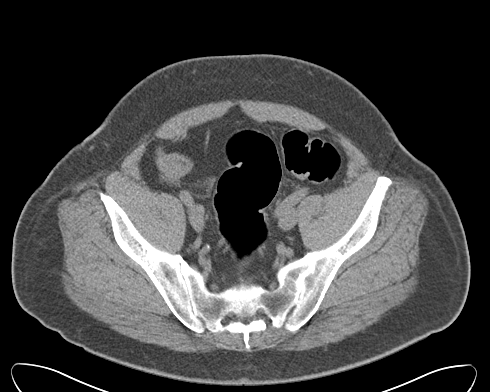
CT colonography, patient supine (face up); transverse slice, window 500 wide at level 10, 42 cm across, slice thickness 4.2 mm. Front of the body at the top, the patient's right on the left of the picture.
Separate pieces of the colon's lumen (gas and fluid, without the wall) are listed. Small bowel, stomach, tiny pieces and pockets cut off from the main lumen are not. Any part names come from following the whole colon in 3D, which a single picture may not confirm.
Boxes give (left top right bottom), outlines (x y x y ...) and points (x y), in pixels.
Height: about 8 cm below the top of the iliac crests. Colon lumen: 2 pieces.
Sigmoid colon near the rectum, near the midline, at (216 132 280 248): 4.0 cm wide, no fluid. Sigmoid colon, on the patient's left, at outline (294 131 305 136 306 141 302 148 306 149 307 155 310 154 312 143 316 140 320 141 320 149 323 149 326 144 333 149 338 163 331 174 318 180 311 178 311 172 307 169 297 172 293 168 287 167 283 141 285 136): 2.4 cm wide, no fluid.
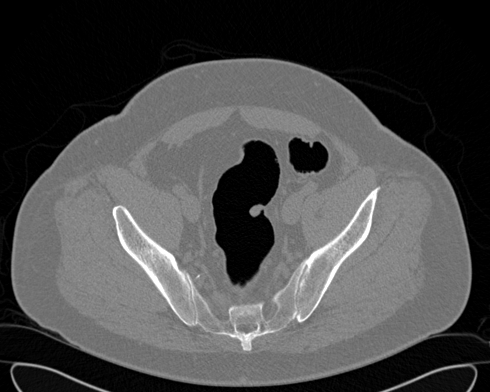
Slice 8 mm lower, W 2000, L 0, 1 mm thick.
2 separate pieces of colon lumen.
Rectum near the sigmoid colon, near the midline, at outline (251 141 260 141 272 149 279 173 270 199 248 209 253 218 262 211 272 228 273 243 256 271 241 284 232 281 227 271 225 251 216 239 212 201 221 177 242 162 244 146): 4.1 cm wide, no fluid. Sigmoid colon, on the patient's left, at (289 138 327 172): 2.0 cm wide, no fluid.
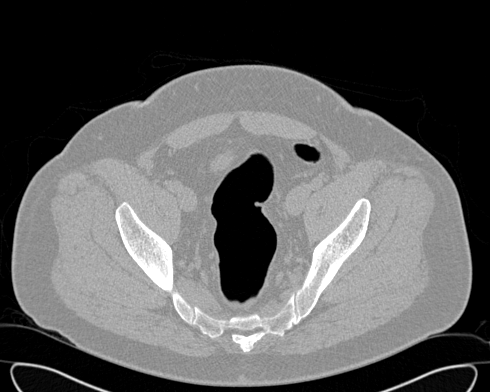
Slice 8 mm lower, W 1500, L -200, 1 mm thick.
Colon lumen: 2 pieces.
Rectum near the sigmoid colon, near the midline, at (211 154 276 301): 5.1 cm wide, no fluid. Sigmoid colon, on the patient's left, at (295 144 318 160): 1.2 cm wide, gas only.